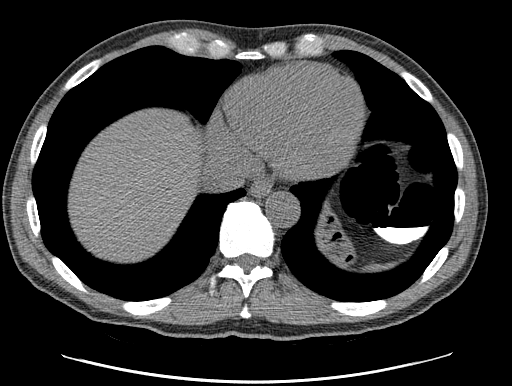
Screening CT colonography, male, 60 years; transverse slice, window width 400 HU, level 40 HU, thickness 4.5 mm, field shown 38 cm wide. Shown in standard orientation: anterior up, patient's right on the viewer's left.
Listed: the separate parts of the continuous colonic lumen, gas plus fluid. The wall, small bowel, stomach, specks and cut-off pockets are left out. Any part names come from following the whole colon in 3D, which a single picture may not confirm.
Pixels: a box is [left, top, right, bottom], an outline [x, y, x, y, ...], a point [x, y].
Position: supine (face up), as the fluid layers on the back side.
Level: about 20 cm above the top of the iliac crests. Colon lumen: 2 pieces.
1. Left colic (splenic) flexure running into the transverse colon, on the patient's left: outline [373, 150, 383, 151, 396, 174, 395, 179, 388, 181, 398, 186, 398, 192, 393, 201, 384, 204, 386, 217, 389, 218, 395, 208, 401, 208, 407, 191, 413, 186, 429, 190, 430, 211, 425, 228, 407, 242, 393, 242, 378, 233, 374, 225, 382, 215, 378, 207, 373, 207, 365, 221, 349, 213, 344, 206, 344, 181, 353, 169, 365, 163, 365, 156]; 3.1 cm wide; about 15% fluid, tagged bright, near 930 HU, up to 14 mm deep, fluid at [376, 225, 425, 243].
2. Left colic (splenic) flexure, on the patient's left: [413, 153, 425, 168]; 0.6 cm wide; gas only.